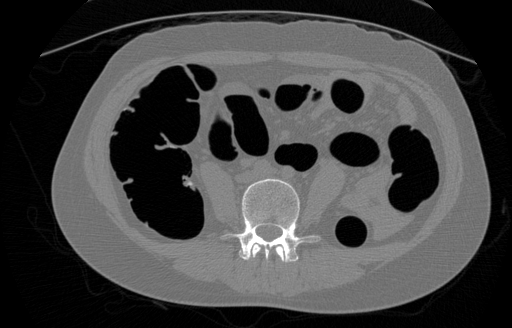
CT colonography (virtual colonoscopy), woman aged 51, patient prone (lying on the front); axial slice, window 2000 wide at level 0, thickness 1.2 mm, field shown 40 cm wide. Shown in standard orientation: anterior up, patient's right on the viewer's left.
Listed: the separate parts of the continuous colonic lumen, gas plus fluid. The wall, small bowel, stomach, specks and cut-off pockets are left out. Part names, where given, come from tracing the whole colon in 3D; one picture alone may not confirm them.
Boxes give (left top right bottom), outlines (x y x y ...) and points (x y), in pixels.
Height: about 3 cm above the iliac crests. Colon lumen: 4 pieces.
1. Stretch from the ascending colon to the cecum, on the patient's right: (110 66 203 238); 4.1 cm wide; gas-filled, no fluid.
2. Cecum, on the patient's right: outline (187 65 198 65 212 72 215 78 213 85 209 89 205 90 201 88 196 81 194 74); 1.4 cm wide; no fluid.
3. Descending colon, on the patient's left: (336 217 366 246); 2.3 cm wide; gas-filled, no fluid.
4. Transverse colon, on the patient's left: (389 126 438 211); 3.0 cm wide; no fluid.